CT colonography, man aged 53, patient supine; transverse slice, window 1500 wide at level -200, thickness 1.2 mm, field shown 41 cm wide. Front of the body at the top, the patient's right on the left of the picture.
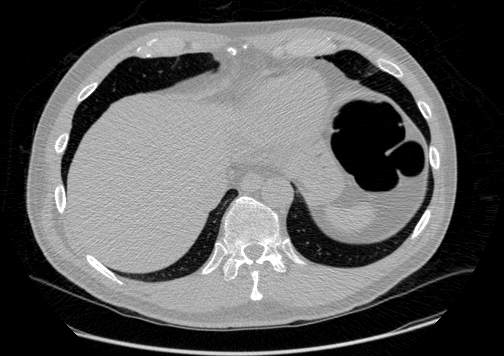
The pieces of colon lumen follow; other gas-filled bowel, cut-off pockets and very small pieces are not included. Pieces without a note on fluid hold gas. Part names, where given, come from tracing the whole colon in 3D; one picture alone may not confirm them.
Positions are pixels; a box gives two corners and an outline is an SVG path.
The slice lies about 20 cm above the iliac crests. Colon lumen: one piece.
Loop of colon, on the patient's left, at x1=331 y1=100 x2=423 y2=190: 4.5 cm wide.